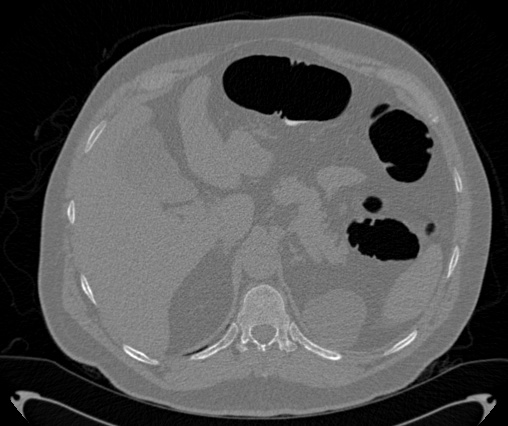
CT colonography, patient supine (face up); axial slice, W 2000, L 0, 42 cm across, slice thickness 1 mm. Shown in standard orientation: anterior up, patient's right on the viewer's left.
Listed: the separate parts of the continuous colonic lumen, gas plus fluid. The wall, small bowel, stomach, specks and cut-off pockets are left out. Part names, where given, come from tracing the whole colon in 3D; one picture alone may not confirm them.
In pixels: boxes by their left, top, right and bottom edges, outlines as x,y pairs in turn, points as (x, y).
The slice lies about 16 cm above the iliac crests. 5 separate pieces of colon lumen.
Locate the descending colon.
On the patient's left, (l=348, t=219, r=418, b=259), 3.2 cm wide, no fluid.
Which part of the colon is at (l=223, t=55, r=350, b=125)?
Transverse colon, 4.6 cm wide, under 5% fluid, tagged bright, near 420 HU, up to 7 mm deep, fluid at (l=284, t=118, r=306, b=125).
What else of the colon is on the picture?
Left colic (splenic) flexure, on the patient's left, (l=363, t=197, r=381, b=211), 1.1 cm wide, gas only.
Transverse colon near the left colic (splenic) flexure, on the patient's left, (l=369, t=110, r=432, b=181), 4.1 cm wide, gas-filled, no fluid.
Transverse colon near the left colic (splenic) flexure, on the patient's left, (l=372, t=105, r=387, b=116), 0.6 cm wide, filled with gas.